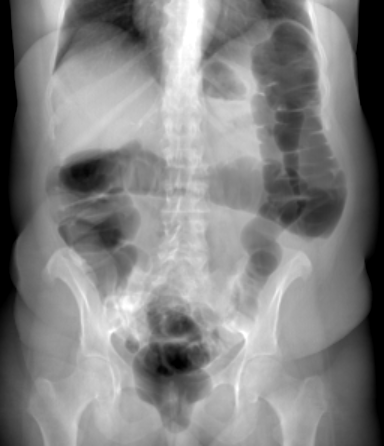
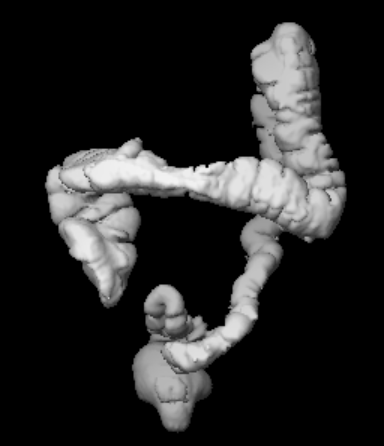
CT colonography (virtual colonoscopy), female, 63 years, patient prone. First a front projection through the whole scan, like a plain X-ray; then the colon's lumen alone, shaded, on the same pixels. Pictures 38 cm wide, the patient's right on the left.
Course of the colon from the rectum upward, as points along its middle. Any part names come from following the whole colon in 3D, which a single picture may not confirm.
Pixels: a box is [left, top, right, bottom], an outline [x, y, x, y, ...], a point [x, y].
Rectum: [183, 423] -> [173, 390] -> [176, 362] -> [183, 346].
Upper rectum or lowest sigmoid colon: [183, 346] -> [169, 323] -> [158, 310].
Sigmoid colon: [158, 310] -> [172, 305] -> [182, 327] -> [209, 343] -> [197, 362] -> [174, 357] -> [196, 352] -> [230, 334] -> [246, 311] -> [246, 303].
Junction of the sigmoid and descending colon: [246, 303] -> [260, 270] -> [266, 251] -> [256, 242].
Descending colon: [256, 242] -> [278, 216] -> [285, 196] -> [282, 166] -> [281, 127] -> [288, 90] -> [286, 58].
Splenic flexure: [286, 58] -> [286, 48] -> [292, 84].
Transverse colon: [292, 84] -> [298, 119] -> [309, 156] -> [321, 194] -> [323, 221] -> [292, 211] -> [260, 190] -> [224, 183] -> [185, 179] -> [146, 174] -> [109, 173] -> [100, 175].
Hepatic flexure: [100, 175] -> [80, 171] -> [76, 191].
Ascending colon: [76, 191] -> [91, 216].
Upper cecum or lowest ascending colon: [91, 216] -> [112, 231].
Cecum: [112, 231] -> [98, 245] -> [92, 248].
The colon measures 153 cm along its middle. Lumen volume: 1,840 mL gas, 150 mL fluid. Widest in the rectum, 4.9 cm. The splenic flexure is 20 cm and the hepatic flexure 7 cm above the top of the iliac crests.